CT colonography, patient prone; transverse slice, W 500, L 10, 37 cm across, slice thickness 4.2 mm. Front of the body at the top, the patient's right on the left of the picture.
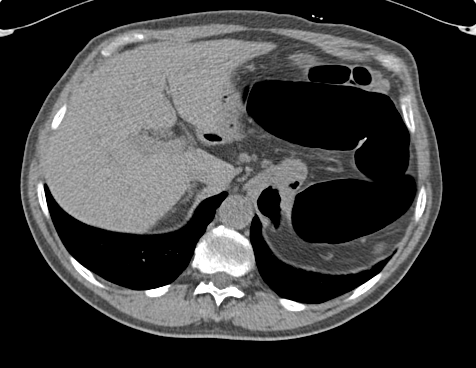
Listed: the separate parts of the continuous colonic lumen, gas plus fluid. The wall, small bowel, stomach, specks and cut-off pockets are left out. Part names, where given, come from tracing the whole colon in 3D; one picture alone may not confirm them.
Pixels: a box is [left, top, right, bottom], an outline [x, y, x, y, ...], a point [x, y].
The slice lies about 17 cm above the iliac crests. Colon lumen: 2 pieces.
| Part | Side | Place | Width | Content |
| --- | --- | --- | --- | --- |
| colonic loop | on the patient's left | outline [269, 82, 350, 87, 387, 97, 408, 136, 404, 170, 392, 179, 380, 180, 360, 169, 356, 152, 367, 135, 351, 148, 328, 148, 292, 141, 270, 131, 248, 109, 252, 90] | 4.8 cm | gas-filled; some tagged residue lies along the wall |
| colonic loop | on the patient's left | [293, 178, 413, 242] | 4.7 cm | gas only |